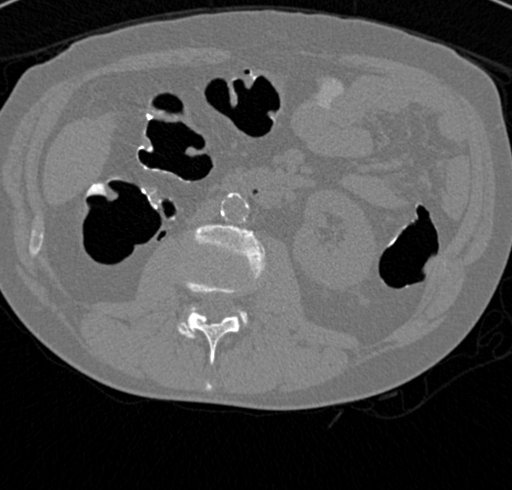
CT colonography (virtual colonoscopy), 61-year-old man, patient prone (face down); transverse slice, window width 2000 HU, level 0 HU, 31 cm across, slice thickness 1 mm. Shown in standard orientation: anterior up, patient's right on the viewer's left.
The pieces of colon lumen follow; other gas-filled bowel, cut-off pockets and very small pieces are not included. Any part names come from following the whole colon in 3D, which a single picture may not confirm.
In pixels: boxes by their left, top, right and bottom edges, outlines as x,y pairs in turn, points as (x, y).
Height: about 4 cm above the iliac crests. Colon lumen: 5 pieces.
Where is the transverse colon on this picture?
On the patient's right, outline (151,120,182,123,199,135,203,146,197,148,188,145,183,153,191,158,202,155,209,157,211,167,207,173,200,178,186,179,173,171,144,163,139,152,154,151,147,135), 2.1 cm wide, gas-filled; some tagged residue lies along the wall; on the patient's right, (l=153, t=94, r=181, b=111), 1.0 cm wide, no fluid; near the midline, outline (261,76,277,94,278,107,266,112,271,120,269,130,254,136,240,129,232,119,211,104,205,92,212,81,224,81,228,102,233,109,238,104,234,81,240,80,249,90), 2.0 cm wide, gas, with bright residue at its wall.
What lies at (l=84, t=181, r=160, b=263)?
Ascending colon near the hepatic flexure, 3.3 cm wide, about 5% fluid, contrast-tagged, about 820 HU, up to 9 mm deep, fluid at (l=86, t=183, r=105, b=197).
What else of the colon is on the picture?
Descending colon, on the patient's left, outline (419,206,428,213,435,230,436,252,431,253,423,263,420,269,423,275,421,280,400,287,391,286,380,274,381,257,403,231,419,219), 2.5 cm wide, gas-filled; some tagged residue lies along the wall.